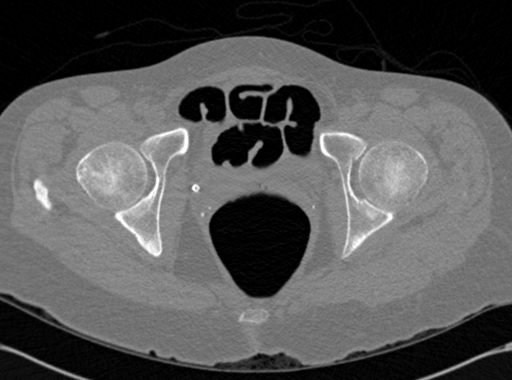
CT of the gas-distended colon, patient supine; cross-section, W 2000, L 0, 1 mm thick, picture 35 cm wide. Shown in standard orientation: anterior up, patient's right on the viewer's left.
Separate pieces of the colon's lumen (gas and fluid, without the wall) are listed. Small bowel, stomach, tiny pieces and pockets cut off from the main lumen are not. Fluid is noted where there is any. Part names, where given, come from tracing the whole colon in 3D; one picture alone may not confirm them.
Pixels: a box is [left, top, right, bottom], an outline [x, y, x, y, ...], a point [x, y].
The slice lies about 16 cm below the top of the iliac crests. One piece of colon lumen.
1. Rectum, near the midline: [210, 194, 309, 296]; 6.0 cm wide.